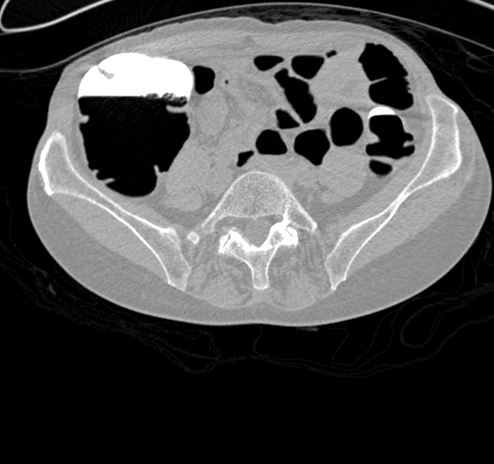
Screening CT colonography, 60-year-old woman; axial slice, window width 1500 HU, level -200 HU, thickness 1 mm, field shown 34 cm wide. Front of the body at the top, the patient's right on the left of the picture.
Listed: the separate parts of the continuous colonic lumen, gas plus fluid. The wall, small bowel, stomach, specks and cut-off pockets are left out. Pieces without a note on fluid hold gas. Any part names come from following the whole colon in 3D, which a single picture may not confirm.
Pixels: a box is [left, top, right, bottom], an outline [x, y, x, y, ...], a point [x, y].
Patient prone (lying on the front): fluid settles along the front wall.
Height: about 3 cm below the top of the iliac crests. The open lumen of the colon shows in 3 places.
| Part | Side | Place | Width | Content |
| --- | --- | --- | --- | --- |
| cecum near the ascending colon | on the patient's right | [79, 53, 189, 195] | 5.7 cm | 35% of it is fluid, contrast-tagged, about 1180 HU, up to 32 mm deep, fluid at [79, 53, 189, 99] |
| junction of the sigmoid and descending colon | on the patient's left | outline [377, 107, 390, 109, 400, 120, 403, 132, 412, 137, 411, 139, 406, 139, 402, 143, 402, 147, 412, 146, 412, 152, 396, 158, 385, 154, 369, 154, 367, 152, 368, 145, 378, 143, 381, 140, 370, 128, 371, 117, 369, 114] | 1.9 cm | 10% of it is fluid, tagged (1000 HU), up to 8 mm deep, fluid at [369, 107, 394, 117] |
| junction of the sigmoid and descending colon | on the patient's left | [370, 161, 390, 174] | 0.8 cm | gas |